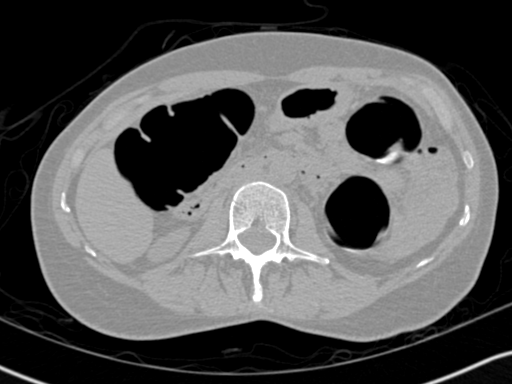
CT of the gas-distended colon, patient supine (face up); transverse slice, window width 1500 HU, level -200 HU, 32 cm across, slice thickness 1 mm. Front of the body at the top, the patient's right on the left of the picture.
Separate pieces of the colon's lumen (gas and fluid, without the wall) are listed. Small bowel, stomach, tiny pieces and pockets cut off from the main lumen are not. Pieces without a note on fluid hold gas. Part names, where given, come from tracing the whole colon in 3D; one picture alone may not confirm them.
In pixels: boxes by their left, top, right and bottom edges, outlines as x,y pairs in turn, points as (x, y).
Height: about 7 cm above the iliac crests. 3 separate pieces of colon lumen.
1. Colon, on the patient's right: outline (224,89,238,90,249,97,253,105,249,126,241,134,220,113,220,119,236,136,222,165,192,190,177,188,175,191,182,198,175,205,166,203,165,209,154,209,121,173,115,158,118,137,131,128,149,143,151,138,140,125,147,113,165,106,167,114,173,117,173,105); 4.3 cm wide.
2. Colon, on the patient's left: (l=326, t=177, r=388, b=252); 3.7 cm wide; under 5% fluid, up to 3 mm deep, fluid at (l=347, t=248, r=362, b=252).
3. Colon, on the patient's left: (l=346, t=97, r=420, b=157); 2.9 cm wide.